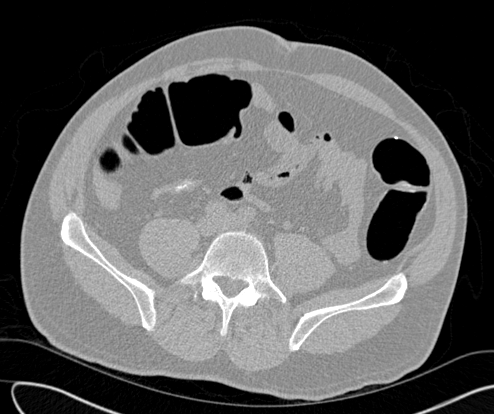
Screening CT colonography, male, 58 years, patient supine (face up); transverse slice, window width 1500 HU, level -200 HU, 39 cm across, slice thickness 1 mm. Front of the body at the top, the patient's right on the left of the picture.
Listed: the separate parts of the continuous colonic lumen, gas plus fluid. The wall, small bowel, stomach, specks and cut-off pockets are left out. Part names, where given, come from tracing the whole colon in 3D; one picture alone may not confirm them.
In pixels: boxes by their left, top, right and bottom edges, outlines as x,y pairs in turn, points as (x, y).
The slice lies about 2 cm below the iliac crests. The open lumen of the colon shows in 6 places.
1. Ascending colon, on the patient's right: (l=101, t=151, r=118, b=169); 1.1 cm wide; no fluid.
2. Cecum-ascending junction, on the patient's right: (l=124, t=137, r=135, b=151); 0.6 cm wide; no fluid.
3. Cecum near the ascending colon, on the patient's right: (l=128, t=88, r=173, b=153); 3.1 cm wide; gas only.
4. Cecum, on the patient's right: (l=169, t=74, r=251, b=144); 4.9 cm wide; no fluid.
5. Junction of the sigmoid and descending colon, on the patient's left: outline (391,190,406,193,424,192,425,200,415,213,403,247,388,259,377,259,370,254,367,247,368,229,380,203); 3.1 cm wide; filled with gas.
6. Junction of the sigmoid and descending colon, on the patient's left: (l=373, t=139, r=428, b=185); 3.1 cm wide; filled with gas.